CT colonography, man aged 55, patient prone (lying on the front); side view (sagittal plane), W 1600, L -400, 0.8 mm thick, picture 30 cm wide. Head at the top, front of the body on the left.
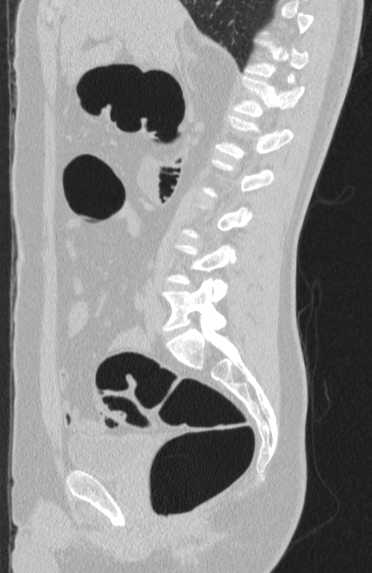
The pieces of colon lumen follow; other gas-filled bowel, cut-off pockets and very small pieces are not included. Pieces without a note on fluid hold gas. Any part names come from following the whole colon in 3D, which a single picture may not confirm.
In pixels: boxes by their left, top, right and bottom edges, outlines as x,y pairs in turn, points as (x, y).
The plane lies 2 cm right of the midline. The open lumen of the colon shows in 6 places.
| Part | Place | Width |
| --- | --- | --- |
| transverse colon | (l=63, t=155, r=124, b=219) | 4.3 cm |
| right colic (hepatic) flexure running into the ascending colon | (l=77, t=65, r=184, b=142) | 3.8 cm |
| sigmoid colon | outline (126,352,151,359,160,368,175,376,163,397,151,407,142,404,137,397,135,390,138,383,130,372,124,376,127,384,125,388,100,388,97,385,96,375,100,365,107,358) | 2.5 cm |
| sigmoid colon | outline (110,396,114,398,121,397,130,401,145,419,146,423,144,425,140,425,129,422,126,419,128,415,124,410,119,408,111,408,109,404,104,401,103,398) | 1.0 cm |
| rectum | (l=151, t=427, r=253, b=514) | 5.5 cm |
| rectosigmoid region | outline (184,379,197,381,218,392,240,412,244,420,206,426,189,425,185,421,171,424,164,420,159,412) | 3.3 cm |